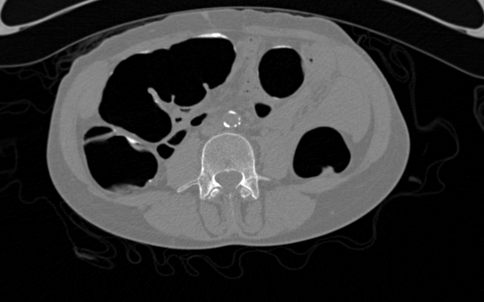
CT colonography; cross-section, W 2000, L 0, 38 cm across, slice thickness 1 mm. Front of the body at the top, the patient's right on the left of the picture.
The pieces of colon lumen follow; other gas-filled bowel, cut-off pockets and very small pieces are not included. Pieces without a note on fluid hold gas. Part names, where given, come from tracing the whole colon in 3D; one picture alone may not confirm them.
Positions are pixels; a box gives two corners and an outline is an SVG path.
The fluid lies against the anterior wall of the bowel, so the patient is prone (lying on the front).
Height: about 3 cm above the top of the iliac crests. The open lumen of the colon shows in 5 places.
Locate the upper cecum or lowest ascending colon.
On the patient's right, x1=84 y1=136 x2=156 y2=187, 3.5 cm wide, gas, with bright residue at its wall; on the patient's right, x1=85 y1=127 x2=110 y2=138, 0.6 cm wide.
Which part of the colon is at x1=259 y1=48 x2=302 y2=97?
Transverse colon, 3.3 cm wide, gas-filled; some tagged residue lies along the wall.
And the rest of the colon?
Transverse colon, on the patient's right, outline M210 33L224 36L234 52L221 83L210 88L204 81L203 97L190 105L176 103L173 93L166 101L153 87L146 88L170 120V130L163 137L157 141L144 139L101 116L104 89L122 61L136 54L169 50L175 44Z, 3.8 cm wide, a little fluid, contrast-tagged, about 660 HU, up to 5 mm deep, fluid at x1=198 y1=33 x2=225 y2=38.
Descending colon, on the patient's left, x1=293 y1=127 x2=349 y2=177, 3.0 cm wide.
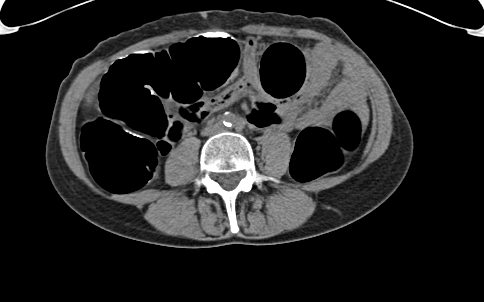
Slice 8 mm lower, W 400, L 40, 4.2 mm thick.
Colon lumen: 5 pieces.
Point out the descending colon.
On the patient's left, x1=290 y1=128 x2=337 y2=180, 3.2 cm wide; on the patient's left, x1=335 y1=114 x2=358 y2=146, 1.8 cm wide.
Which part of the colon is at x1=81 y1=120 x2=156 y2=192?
Upper cecum or lowest ascending colon, 3.8 cm wide, gas, with bright residue at its wall.
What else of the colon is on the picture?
Transverse colon, on the patient's right, outline M205 33L227 34L236 46V62L226 78L213 88L205 89L196 79L200 93L189 101L177 99L171 89L167 95L161 94L144 82L141 87L158 99L165 117L166 124L160 133L151 134L119 115L105 113L99 94L112 65L131 55H149L156 60V55L163 52L172 64V46L186 47L190 39H201Z, 3.6 cm wide, a little fluid, contrast-tagged, about 700 HU, up to 5 mm deep, fluid at x1=202 y1=33 x2=229 y2=39.
Transverse colon, on the patient's left, x1=261 y1=44 x2=304 y2=96, 3.4 cm wide.
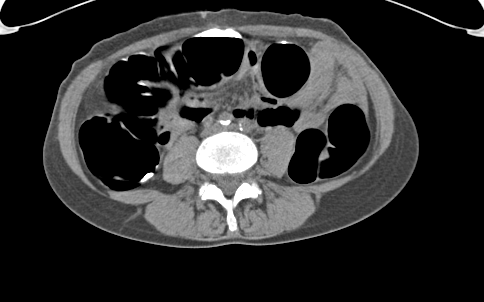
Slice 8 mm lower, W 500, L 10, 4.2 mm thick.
8 separate pieces of colon lumen.
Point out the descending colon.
On the patient's left, x1=289 y1=130 x2=323 y2=182, 2.0 cm wide; on the patient's left, outline M344 105H351L362 114L367 141L363 150L349 166L334 175L321 176L323 163L332 157L330 149L339 148L330 138V117Z, 2.8 cm wide.
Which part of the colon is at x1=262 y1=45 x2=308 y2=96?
Transverse colon, 3.5 cm wide.
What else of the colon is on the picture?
Upper cecum or lowest ascending colon, on the patient's right, x1=80 y1=118 x2=158 y2=179, 3.7 cm wide, gas, with bright residue at its wall.
Transverse colon, on the patient's right, outline M133 56H144L155 62V75L140 77L134 81L136 85L145 87V90L138 91L136 94L144 97L152 107L153 111L149 114L139 113L118 98L113 97L106 86V80L114 66L120 62L128 63Z, 2.2 cm wide, gas, with bright residue at its wall.
Upper cecum or lowest ascending colon, on the patient's right, x1=106 y1=181 x2=135 y2=188, 0.6 cm wide.
Cecum, on the patient's right, outline M124 117L137 121L151 130L154 134V140L151 141L135 134L125 124Z, 1.0 cm wide.
Transverse colon, near the midline, x1=176 y1=29 x2=242 y2=83, 3.4 cm wide, fluid fills about 15%, tagged bright, near 910 HU, up to 9 mm deep, fluid at x1=196 y1=29 x2=240 y2=39.